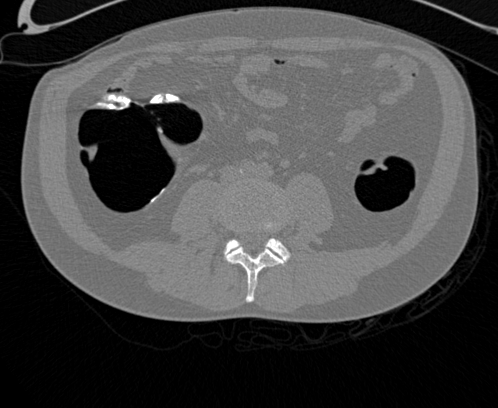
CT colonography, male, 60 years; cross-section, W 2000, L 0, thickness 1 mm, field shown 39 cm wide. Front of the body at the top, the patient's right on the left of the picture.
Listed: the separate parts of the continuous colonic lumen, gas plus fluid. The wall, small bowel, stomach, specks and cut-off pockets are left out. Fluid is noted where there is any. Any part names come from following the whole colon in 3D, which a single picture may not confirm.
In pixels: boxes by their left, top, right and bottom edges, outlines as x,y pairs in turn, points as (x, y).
Position: prone (face down), as the fluid layers on the front side.
Height: about 1 cm above the iliac crests. 2 separate pieces of colon lumen.
1. Cecum near the ascending colon, on the patient's right: (l=79, t=93, r=201, b=211); 5.8 cm wide; 10% of it is fluid, tagged (750 HU), up to 13 mm deep, fluid at (l=149, t=93, r=180, b=104) and (l=91, t=94, r=131, b=110).
2. Descending colon, on the patient's left: (l=355, t=157, r=414, b=210); 3.0 cm wide.